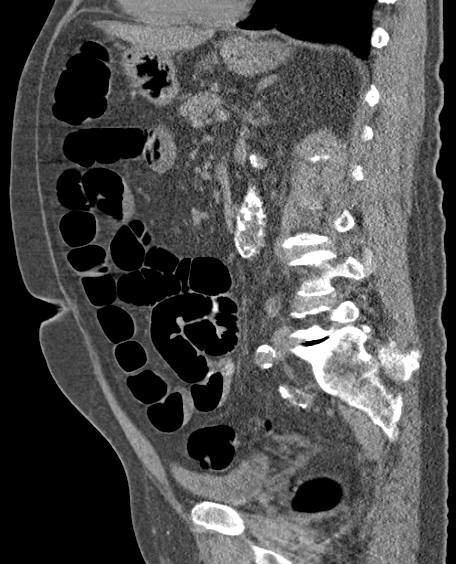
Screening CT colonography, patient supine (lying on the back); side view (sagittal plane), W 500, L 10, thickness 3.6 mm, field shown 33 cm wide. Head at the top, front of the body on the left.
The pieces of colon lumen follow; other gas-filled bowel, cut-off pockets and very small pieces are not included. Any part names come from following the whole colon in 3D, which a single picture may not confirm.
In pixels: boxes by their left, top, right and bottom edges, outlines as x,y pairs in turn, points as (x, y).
The plane lies 3 cm left of the midline. The open lumen of the colon shows in 4 places.
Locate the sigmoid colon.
(l=189, t=427, r=232, b=467), 1.7 cm wide, no fluid.
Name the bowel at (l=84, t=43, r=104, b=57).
Transverse colon, 0.8 cm wide, gas-filled, no fluid.
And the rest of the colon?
Transverse colon, (l=54, t=54, r=108, b=123), 3.1 cm wide, gas-filled, no fluid.
Rectum, (l=296, t=482, r=336, b=509), 1.9 cm wide, filled with gas.